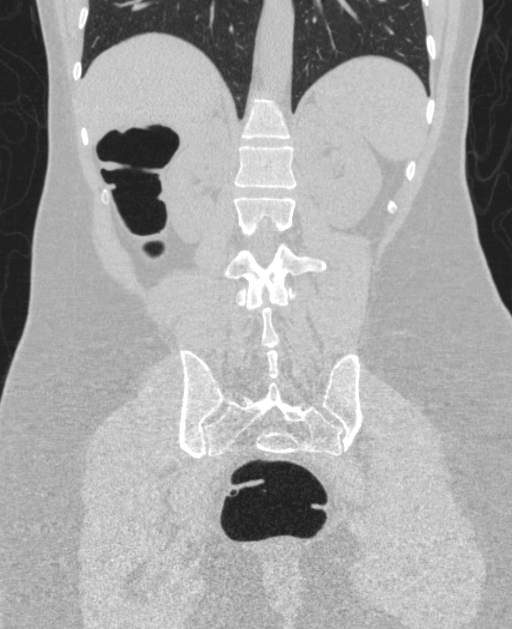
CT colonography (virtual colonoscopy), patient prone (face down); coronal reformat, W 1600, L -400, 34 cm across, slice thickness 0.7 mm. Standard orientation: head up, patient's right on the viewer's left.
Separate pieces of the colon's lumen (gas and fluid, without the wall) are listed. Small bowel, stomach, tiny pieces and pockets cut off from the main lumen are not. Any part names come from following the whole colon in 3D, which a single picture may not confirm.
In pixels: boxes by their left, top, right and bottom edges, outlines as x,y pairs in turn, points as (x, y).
The open lumen of the colon shows in 3 places.
| Part | Side | Place | Width | Content |
| --- | --- | --- | --- | --- |
| right colic (hepatic) flexure running into the ascending colon | on the patient's right | outline (152,126,169,128,177,135,178,144,162,167,140,169,156,175,160,186,156,199,164,205,165,219,162,228,154,233,138,234,121,215,113,194,117,186,107,182,101,172,130,169,131,165,101,160,97,146,110,132,123,134,132,128) | 2.8 cm | gas-filled, no fluid |
| ascending colon | on the patient's right | (l=146, t=243, r=161, b=254) | 0.8 cm | no fluid |
| rectum | near the midline | (l=222, t=461, r=325, b=539) | 3.8 cm | filled with gas |